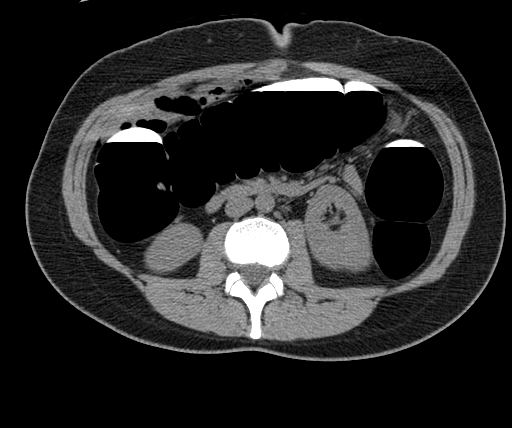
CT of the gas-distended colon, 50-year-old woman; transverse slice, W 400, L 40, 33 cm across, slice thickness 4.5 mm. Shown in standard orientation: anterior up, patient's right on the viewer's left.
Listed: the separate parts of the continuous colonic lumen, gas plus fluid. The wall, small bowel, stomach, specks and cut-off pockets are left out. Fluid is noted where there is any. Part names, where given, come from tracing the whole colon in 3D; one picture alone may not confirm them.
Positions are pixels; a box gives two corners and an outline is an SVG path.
Patient prone: fluid settles along the anterior wall.
Height: about 6 cm above the iliac crests. 3 separate pieces of colon lumen.
1. Stretch from the transverse colon to the ascending colon, across the midline: outline M313 78L375 88L381 100L377 125L310 168L289 170L279 160L276 169L259 165L249 176L234 171L223 182L215 179L208 197L196 204L184 202L171 181L158 177L154 189L173 199V217L133 240L107 231L96 168L108 165L99 158L113 135L150 130L169 163L165 138L174 134L180 142L178 132L192 121L202 129L207 111L223 104L234 108L236 99L254 89Z; 5.4 cm wide; 10% of it is fluid, tagged bright, near 740 HU, up to 11 mm deep, fluid at x1=253 y1=78 x2=377 y2=94 and x1=106 y1=128 x2=160 y2=144.
2. Transverse colon, on the patient's left: x1=366 y1=140 x2=441 y2=220; 4.7 cm wide; fluid fills about 5%, tagged (760 HU), up to 6 mm deep, fluid at x1=386 y1=140 x2=423 y2=148.
3. Descending colon, on the patient's left: x1=375 y1=222 x2=427 y2=275; 2.8 cm wide.